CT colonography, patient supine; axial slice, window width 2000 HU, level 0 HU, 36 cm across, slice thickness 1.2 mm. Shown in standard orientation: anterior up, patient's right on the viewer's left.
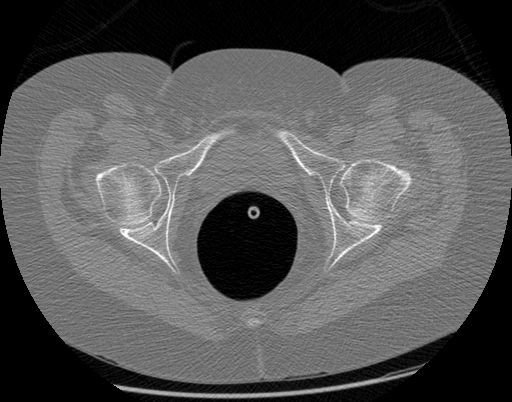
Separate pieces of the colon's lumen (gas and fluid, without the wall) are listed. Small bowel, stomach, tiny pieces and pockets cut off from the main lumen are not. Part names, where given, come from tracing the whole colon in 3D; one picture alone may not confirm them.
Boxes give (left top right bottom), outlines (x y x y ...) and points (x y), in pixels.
The slice lies about 14 cm below the iliac crests. One piece of colon lumen.
1. Rectum, near the midline: (197 192 296 299); 6.8 cm wide; gas-filled, no fluid.